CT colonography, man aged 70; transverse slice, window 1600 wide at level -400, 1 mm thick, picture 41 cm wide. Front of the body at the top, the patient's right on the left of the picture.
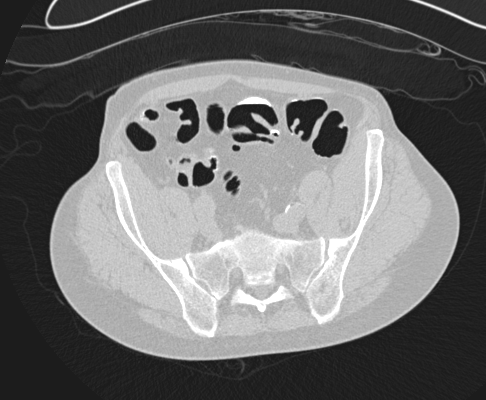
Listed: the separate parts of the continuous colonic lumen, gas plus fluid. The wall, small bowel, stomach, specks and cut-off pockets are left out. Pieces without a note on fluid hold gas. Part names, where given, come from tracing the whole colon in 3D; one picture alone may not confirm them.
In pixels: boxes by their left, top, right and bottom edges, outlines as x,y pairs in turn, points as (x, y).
Patient prone: fluid settles along the front wall.
Height: about 6 cm below the top of the iliac crests. 4 separate pieces of colon lumen.
| Part | Side | Place | Width | Content |
| --- | --- | --- | --- | --- |
| cecum | on the patient's right | outline (132,123,136,123,153,137,155,142,152,148,147,150,141,150,136,147,127,135,127,128) | 1.5 cm | gas |
| sigmoid colon | near the midline | outline (248,98,260,98,269,103,269,107,275,115,276,122,271,124,259,113,252,111,249,113,256,123,268,131,268,133,256,132,254,134,259,138,266,138,271,142,261,139,238,141,234,138,233,135,236,134,251,135,254,133,245,124,228,126,228,116,231,110,238,106,239,102) | 1.6 cm | 15% of it is fluid, tagged bright, near 1230 HU, up to 8 mm deep, fluid at (l=239, t=98, r=269, b=106) |
| sigmoid colon | on the patient's left | outline (294,100,296,102,322,100,326,105,326,109,315,120,307,139,302,139,301,137,304,133,302,129,299,129,297,133,295,132,296,127,300,123,300,119,298,117,293,119,289,128,288,126,287,107) | 1.9 cm | gas |
| sigmoid colon near the descending colon | on the patient's left | (l=313, t=111, r=346, b=156) | 2.2 cm | gas |